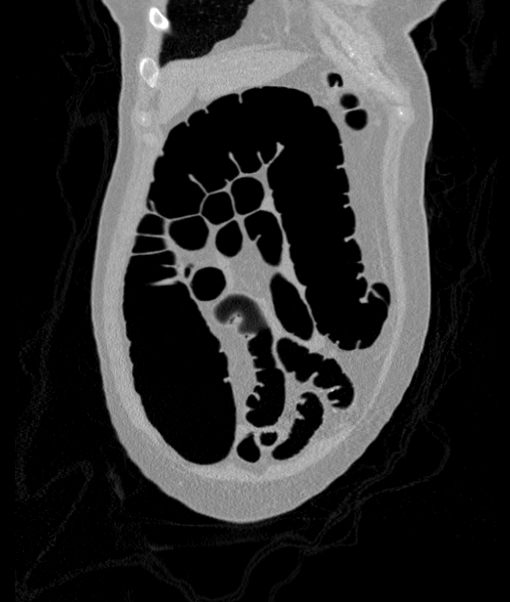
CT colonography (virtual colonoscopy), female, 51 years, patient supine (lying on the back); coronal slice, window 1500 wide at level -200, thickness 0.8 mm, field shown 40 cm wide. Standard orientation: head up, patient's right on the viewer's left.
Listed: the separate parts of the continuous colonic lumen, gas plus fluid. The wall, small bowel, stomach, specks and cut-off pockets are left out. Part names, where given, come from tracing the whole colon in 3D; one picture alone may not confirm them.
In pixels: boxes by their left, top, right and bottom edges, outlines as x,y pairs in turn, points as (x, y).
Colon lumen: 7 pieces.
1. Colonic loop, on the patient's right: (l=123, t=251, r=234, b=463); 7.0 cm wide; no fluid.
2. Colonic loop, on the patient's right: (l=133, t=235, r=164, b=252); 1.2 cm wide; gas only.
3. Colonic loop, on the patient's right: (l=138, t=215, r=162, b=233); 1.4 cm wide; no fluid.
4. Colonic loop, across the midline: outline (263,87,307,94,337,129,342,162,335,168,343,169,348,185,342,207,349,207,354,219,343,241,358,247,362,269,355,279,366,283,358,301,368,303,371,293,384,302,375,284,384,285,389,296,386,316,368,346,360,348,358,339,354,348,342,348,317,328,268,180,268,168,284,144,275,142,266,163,257,151,260,166,251,172,242,171,229,151,238,172,210,191,188,173,204,194,195,213,167,217,148,198,173,128,188,127,194,113,208,114,207,106,223,96,236,94,241,103,245,91); 5.4 cm wide; no fluid.
5. Colonic loop, on the patient's left: outline (282,339,288,339,305,348,308,354,322,356,323,361,333,359,350,383,352,397,349,403,345,406,334,405,340,400,330,399,328,394,342,386,340,384,329,387,318,386,314,382,319,375,317,371,312,372,303,381,296,377,294,370,288,371,278,352,278,343); 1.9 cm wide; gas-filled, no fluid.
6. Colonic loop, on the patient's left: (l=342, t=95, r=356, b=108); 0.9 cm wide; gas-filled, no fluid.
7. Colonic loop, on the patient's left: (l=346, t=111, r=365, b=128); 1.4 cm wide; no fluid.